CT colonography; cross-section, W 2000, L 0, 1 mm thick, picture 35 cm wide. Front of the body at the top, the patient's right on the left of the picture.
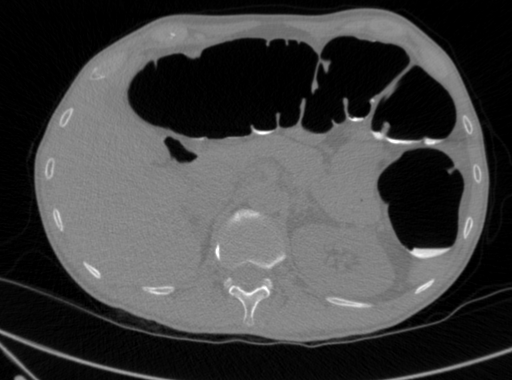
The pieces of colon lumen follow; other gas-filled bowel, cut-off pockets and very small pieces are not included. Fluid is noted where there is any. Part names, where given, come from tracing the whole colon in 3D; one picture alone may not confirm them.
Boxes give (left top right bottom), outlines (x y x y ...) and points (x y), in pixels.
The fluid lies against the back wall of the bowel, so the patient is supine.
The slice lies about 13 cm above the top of the iliac crests. The open lumen of the colon shows in 3 places.
| Part | Side | Place | Width | Content |
| --- | --- | --- | --- | --- |
| transverse colon | across the midline | (129 37 408 138) | 6.4 cm | a little fluid, tagged (480 HU), up to 7 mm deep, fluid at (252 125 273 134) |
| transverse colon near the splenic flexure | on the patient's left | (373 66 455 144) | 4.0 cm | about 5% fluid, tagged (650 HU), fluid at (376 134 416 142) and (424 136 439 144) |
| descending colon | on the patient's left | (378 149 462 257) | 4.7 cm | fluid fills about 5%, contrast-tagged, about 650 HU, up to 9 mm deep, fluid at (409 245 450 257) |